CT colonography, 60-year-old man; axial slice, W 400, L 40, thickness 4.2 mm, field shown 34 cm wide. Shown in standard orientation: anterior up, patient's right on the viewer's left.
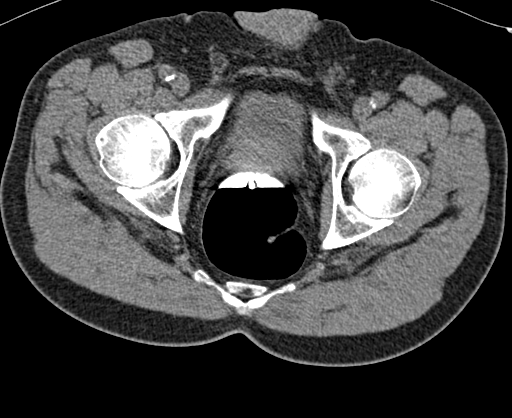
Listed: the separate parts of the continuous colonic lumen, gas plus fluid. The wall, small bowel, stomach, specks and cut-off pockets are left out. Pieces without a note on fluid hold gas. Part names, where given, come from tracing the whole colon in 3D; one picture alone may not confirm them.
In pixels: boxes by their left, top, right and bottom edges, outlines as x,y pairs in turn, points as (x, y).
Position: prone, as the fluid layers on the front side.
Level: about 14 cm below the iliac crests. One piece of colon lumen.
Rectum, across the midline, at (l=204, t=173, r=304, b=277): 4.4 cm wide, 10% of it is fluid, contrast-tagged, about 800 HU, up to 13 mm deep, fluid at (l=219, t=173, r=284, b=191).